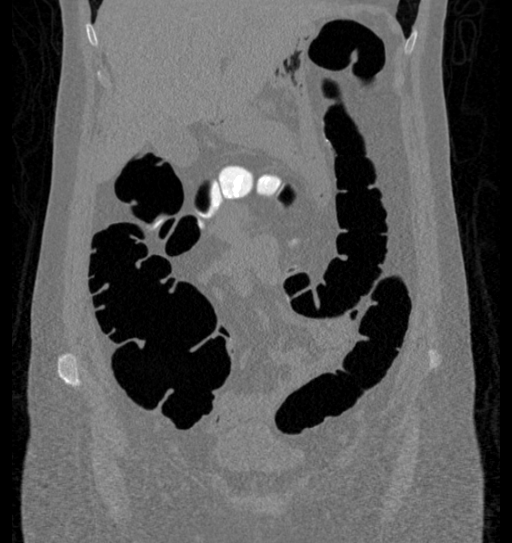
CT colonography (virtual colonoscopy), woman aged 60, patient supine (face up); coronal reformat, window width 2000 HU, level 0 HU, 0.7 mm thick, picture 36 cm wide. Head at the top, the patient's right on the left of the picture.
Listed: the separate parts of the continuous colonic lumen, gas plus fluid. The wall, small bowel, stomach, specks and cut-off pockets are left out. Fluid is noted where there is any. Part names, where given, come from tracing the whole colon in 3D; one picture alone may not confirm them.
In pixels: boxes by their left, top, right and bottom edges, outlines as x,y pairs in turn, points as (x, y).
10 separate pieces of colon lumen.
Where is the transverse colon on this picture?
On the patient's right, (l=159, t=219, r=173, b=237), 0.5 cm wide; on the patient's right, outline (185,216,194,217,199,232,198,238,185,251,170,255,166,252,167,241,173,234,180,220), 1.7 cm wide, gas, with bright residue at its wall; across the midline, outline (229,165,242,166,255,178,263,174,276,175,282,181,282,187,292,191,293,197,290,202,285,203,279,197,259,196,252,190,241,197,223,198,218,211,208,218,197,214,196,199,200,184,215,181,223,168), 2.3 cm wide, 80% of it is fluid, contrast-tagged, about 860 HU, fluid at (l=197, t=165, r=285, b=214); on the patient's left, outline (299,273,304,273,306,275,308,279,308,284,296,290,294,293,290,295,284,287,285,281,288,278,292,277,293,275), 1.1 cm wide; on the patient's left, outline (335,105,341,105,350,118,363,142,363,156,372,166,374,179,366,188,375,188,380,194,386,230,379,235,386,237,386,251,376,265,380,272,357,302,330,317,311,317,294,310,292,299,310,290,318,311,321,302,317,287,327,284,324,275,329,264,335,258,348,259,347,254,338,252,336,241,341,233,349,231,340,227,336,204,336,196,348,190,337,187,338,154,325,132,325,115), 3.1 cm wide; on the patient's left, (l=324, t=82, r=336, b=97), 0.8 cm wide.
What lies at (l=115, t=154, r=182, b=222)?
Hepatic flexure, 3.2 cm wide.
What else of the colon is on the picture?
Stretch from the ascending colon to the cecum, on the patient's right, outline (118,223,134,224,142,233,142,238,128,235,146,248,134,262,136,269,153,255,165,258,170,271,158,281,174,279,167,292,186,282,210,304,214,328,187,350,193,353,218,336,224,340,228,374,210,390,210,410,187,428,162,411,173,387,155,407,145,408,115,376,117,349,130,342,142,349,146,343,136,336,115,342,110,336,116,328,105,333,96,317,106,305,95,306,93,297,110,283,90,290,91,255,97,252,92,242,96,233), 4.4 cm wide.
Sigmoid colon near the descending colon, on the patient's left, outline (387,278,403,283,410,309,401,344,394,348,397,353,384,375,373,385,361,387,355,401,338,415,326,415,298,433,283,432,275,419,288,396,325,373,337,376,337,370,350,372,345,369,344,360,357,343,369,341,370,337,359,331,361,321,369,308,378,304,372,294,379,282), 2.9 cm wide.
Splenic flexure, on the patient's left, (l=309, t=20, r=384, b=80), 2.6 cm wide.